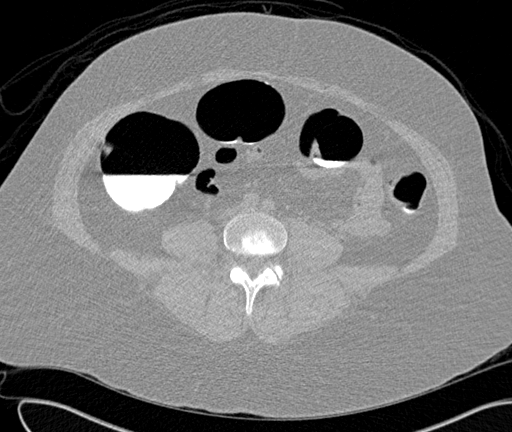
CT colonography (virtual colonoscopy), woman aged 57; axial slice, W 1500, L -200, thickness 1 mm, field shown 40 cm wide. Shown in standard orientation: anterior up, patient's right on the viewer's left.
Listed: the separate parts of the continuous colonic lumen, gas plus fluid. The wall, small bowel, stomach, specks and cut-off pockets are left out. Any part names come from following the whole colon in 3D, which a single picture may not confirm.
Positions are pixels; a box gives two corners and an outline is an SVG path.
Patient supine (lying on the back): fluid settles along the back wall.
Level: about 1 cm above the top of the iliac crests. Colon lumen: 4 pieces.
1. Ascending colon, on the patient's right: x1=101 y1=112 x2=198 y2=211; 6.0 cm wide; fluid fills about 30%, tagged (850 HU), up to 30 mm deep, fluid at x1=104 y1=173 x2=186 y2=211.
2. Transverse colon, near the midline: x1=196 y1=80 x2=284 y2=141; 4.5 cm wide; gas, with bright residue at its wall.
3. Transverse colon, on the patient's left: x1=300 y1=109 x2=362 y2=166; 3.4 cm wide; 10% of it is fluid, tagged bright, near 1050 HU, up to 7 mm deep, fluid at x1=313 y1=158 x2=347 y2=166.
4. Descending colon, on the patient's left: outline M414 173H419L422 175L425 180V186L417 202V205L414 208V211L411 213H406L404 212L403 208L404 207L409 209L411 204L410 202L397 198L394 194V190L402 178Z; 1.9 cm wide; fluid fills about 5%, tagged bright, near 440 HU, up to 5 mm deep, fluid at x1=403 y1=207 x2=414 y2=213.